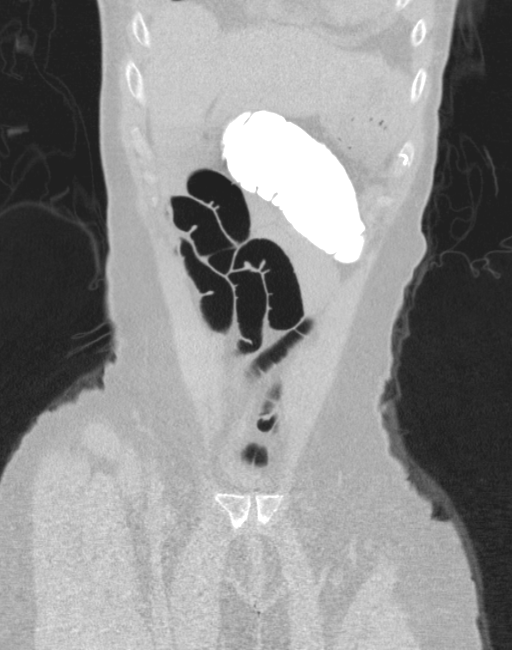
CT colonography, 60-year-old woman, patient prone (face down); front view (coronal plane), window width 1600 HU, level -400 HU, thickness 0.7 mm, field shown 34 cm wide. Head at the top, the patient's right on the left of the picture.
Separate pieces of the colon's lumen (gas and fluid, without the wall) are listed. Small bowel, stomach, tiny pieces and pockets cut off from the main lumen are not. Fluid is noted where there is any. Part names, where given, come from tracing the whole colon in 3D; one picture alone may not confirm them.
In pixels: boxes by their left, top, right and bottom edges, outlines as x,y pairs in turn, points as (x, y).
The open lumen of the colon shows in one place.
1. Loop of colon, near the midline: outline (247,111,268,111,281,116,324,145,337,160,351,184,363,226,364,243,357,259,345,262,325,252,294,228,279,205,260,192,248,191,235,179,221,157,222,126); 5.2 cm wide; filled with fluid, tagged (860 HU).